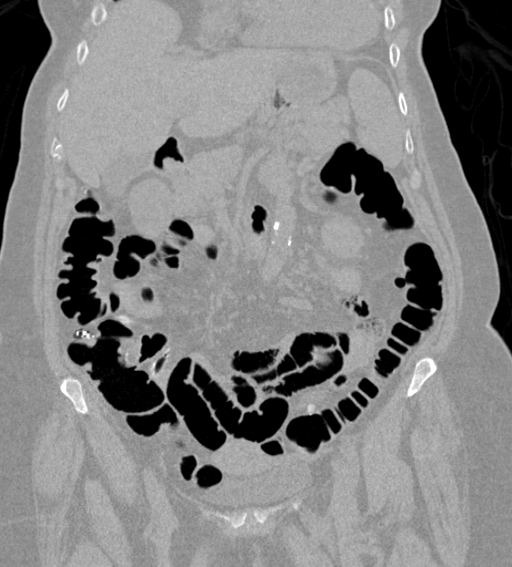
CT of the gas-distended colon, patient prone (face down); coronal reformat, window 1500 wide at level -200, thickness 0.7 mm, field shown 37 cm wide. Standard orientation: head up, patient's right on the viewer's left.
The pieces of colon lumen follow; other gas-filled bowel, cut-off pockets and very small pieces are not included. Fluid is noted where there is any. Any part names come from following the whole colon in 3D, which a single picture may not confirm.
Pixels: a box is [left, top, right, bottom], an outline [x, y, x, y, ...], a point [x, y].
Colon lumen: 13 pieces.
Transverse colon running into the hepatic flexure, on the patient's right, at outline [92, 217, 102, 223, 111, 220, 112, 234, 101, 237, 109, 241, 112, 249, 108, 255, 98, 253, 95, 259, 85, 264, 87, 268, 95, 270, 90, 276, 95, 285, 88, 292, 94, 292, 93, 298, 99, 299, 99, 309, 95, 317, 82, 323, 78, 318, 81, 315, 79, 310, 68, 317, 61, 307, 71, 297, 58, 297, 57, 292, 61, 284, 66, 285, 70, 281, 67, 277, 59, 276, 60, 272, 73, 269, 71, 263, 65, 262, 74, 255, 63, 248, 65, 239, 70, 236, 73, 221]: 2.4 cm wide. Cecum, on the patient's right, at outline [106, 320, 118, 322, 131, 332, 130, 335, 110, 336, 119, 343, 116, 360, 126, 369, 135, 367, 134, 371, 143, 371, 147, 375, 145, 382, 152, 381, 161, 391, 163, 398, 160, 403, 141, 411, 115, 408, 99, 389, 102, 381, 93, 379, 88, 372, 93, 371, 93, 363, 88, 360, 80, 364, 71, 358, 68, 351, 71, 344, 91, 349, 99, 339, 105, 338, 98, 327]: 2.9 cm wide. Hepatic flexure, on the patient's right, at [75, 198, 98, 213]: 1.0 cm wide. Transverse colon, on the patient's right, at [110, 295, 118, 310]: 0.5 cm wide. Sigmoid colon, on the patient's left, at outline [326, 410, 332, 413, 340, 426, 338, 431, 334, 432, 324, 420, 329, 438, 327, 440, 321, 439, 316, 449, 310, 450, 307, 446, 298, 444, 295, 440, 289, 438, 286, 432, 292, 420, 300, 416, 314, 414, 321, 416]: 2.2 cm wide. Descending colon running into the left colic (splenic) flexure, on the patient's left, at outline [347, 143, 352, 144, 356, 151, 362, 148, 381, 163, 382, 170, 392, 178, 402, 198, 401, 208, 411, 218, 410, 226, 390, 227, 387, 219, 378, 217, 376, 211, 365, 212, 360, 203, 365, 195, 363, 192, 356, 193, 357, 178, 353, 173, 349, 175, 350, 189, 347, 192, 322, 181, 322, 169, 337, 148]: 2.4 cm wide. Sigmoid colon, on the patient's left, at [339, 399, 359, 420]: 1.1 cm wide. Sigmoid colon, on the patient's left, at [352, 392, 366, 405]: 0.5 cm wide. Sigmoid colon, on the patient's left, at [359, 379, 377, 397]: 0.9 cm wide. Sigmoid colon, on the patient's left, at outline [384, 349, 394, 354, 399, 359, 396, 366, 391, 371, 385, 373, 386, 376, 384, 376, 376, 369, 378, 368, 378, 365, 375, 361, 381, 359, 379, 352]: 1.2 cm wide. Sigmoid colon, on the patient's left, at [388, 339, 406, 352]: 0.5 cm wide. Sigmoid colon, on the patient's left, at outline [397, 323, 401, 323, 404, 326, 419, 333, 418, 339, 413, 342, 412, 345, 409, 345, 408, 343, 392, 333, 392, 330, 395, 324]: 1.1 cm wide. Sigmoid colon, on the patient's left, at outline [415, 244, 424, 244, 431, 249, 441, 275, 437, 281, 441, 304, 439, 309, 434, 307, 428, 309, 434, 314, 431, 316, 430, 325, 424, 329, 417, 328, 401, 316, 407, 306, 424, 309, 407, 297, 409, 289, 415, 289, 416, 286, 406, 280, 403, 286, 398, 286, 395, 281, 398, 278, 405, 279, 407, 272, 411, 270, 405, 263, 405, 255]: 2.1 cm wide.